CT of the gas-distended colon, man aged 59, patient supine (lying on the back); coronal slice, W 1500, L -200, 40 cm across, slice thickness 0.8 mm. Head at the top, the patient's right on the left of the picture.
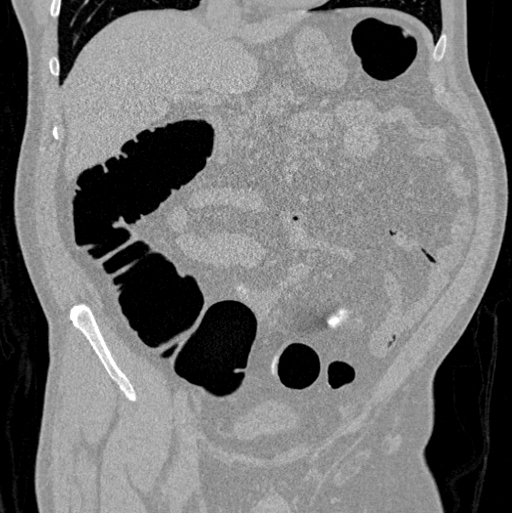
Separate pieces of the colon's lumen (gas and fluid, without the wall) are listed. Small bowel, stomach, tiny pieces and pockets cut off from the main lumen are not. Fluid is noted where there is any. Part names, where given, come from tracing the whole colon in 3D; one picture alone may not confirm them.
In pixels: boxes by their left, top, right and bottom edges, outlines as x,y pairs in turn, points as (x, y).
The open lumen of the colon shows in 6 places.
1. Right colic (hepatic) flexure running into the ascending colon, on the patient's right: outline (187,120,204,121,212,129,211,151,203,167,178,188,171,187,170,194,156,208,140,213,134,222,127,222,122,215,112,220,113,228,123,228,129,234,113,249,95,257,88,251,96,244,77,244,73,202,76,190,81,189,77,183,79,176,97,165,107,173,106,162,111,158,118,161,120,156,126,159,128,155,122,146,129,140,136,143,141,132,154,132,156,128); 4.6 cm wide.
2. Ascending colon, on the patient's right: outline (136,242,147,246,145,255,160,254,183,279,191,276,202,296,201,308,192,324,156,346,146,344,131,327,119,302,123,284,114,283,115,277,139,259,111,272,103,264); 5.3 cm wide.
3. Cecum, near the midline: (l=175, t=301, r=256, b=395); 4.4 cm wide.
4. Upper rectum or lowest sigmoid colon: (l=278, t=343, r=319, b=388); 3.1 cm wide.
5. Sigmoid colon, on the patient's left: (l=328, t=361, r=354, b=387); 1.7 cm wide.
6. Splenic flexure, on the patient's left: (l=352, t=18, r=416, b=80); 3.8 cm wide.